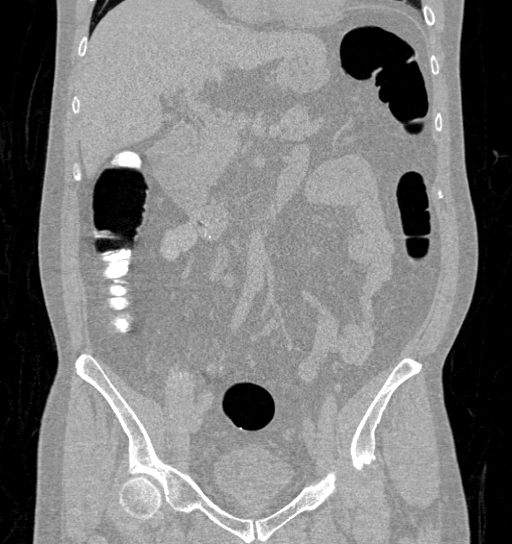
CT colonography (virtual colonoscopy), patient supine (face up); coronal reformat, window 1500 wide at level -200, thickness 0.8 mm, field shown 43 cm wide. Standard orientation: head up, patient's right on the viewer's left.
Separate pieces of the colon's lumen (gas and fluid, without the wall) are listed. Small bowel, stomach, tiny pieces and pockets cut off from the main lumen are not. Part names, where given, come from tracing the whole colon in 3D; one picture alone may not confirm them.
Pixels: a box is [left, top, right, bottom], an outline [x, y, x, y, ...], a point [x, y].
The open lumen of the colon shows in 9 places.
1. Right colic (hepatic) flexure running into the ascending colon, on the patient's right: [93, 152, 146, 278]; 4.2 cm wide; 30% of it is fluid, contrast-tagged, about 1250 HU, fluid at [108, 153, 140, 171] and [96, 230, 130, 278].
2. Ascending colon, on the patient's right: [110, 285, 125, 295]; 0.9 cm wide; fluid-filled, almost no gas, tagged bright, near 1110 HU.
3. Ascending colon, on the patient's right: [110, 297, 126, 308]; 1.0 cm wide; fluid-filled, almost no gas, tagged (1270 HU).
4. Cecum-ascending junction, on the patient's right: [115, 318, 127, 332]; 0.8 cm wide; filled with fluid, tagged (860 HU).
5. Sigmoid colon, near the midline: [223, 383, 273, 430]; 3.7 cm wide; no fluid.
6. Descending colon running into the splenic flexure, on the patient's left: outline [365, 27, 391, 33, 412, 49, 405, 62, 416, 62, 421, 74, 427, 101, 423, 116, 404, 123, 393, 114, 389, 102, 381, 100, 381, 86, 376, 85, 376, 77, 382, 66, 363, 79, 355, 78, 342, 66, 343, 38]; 3.7 cm wide; gas-filled, no fluid.
7. Descending colon, on the patient's left: [397, 172, 429, 235]; 2.4 cm wide; gas only.
8. Descending colon, on the patient's left: [406, 124, 421, 133]; 0.8 cm wide; no fluid.
9. Descending colon, on the patient's left: [406, 237, 428, 257]; 1.6 cm wide; no fluid.